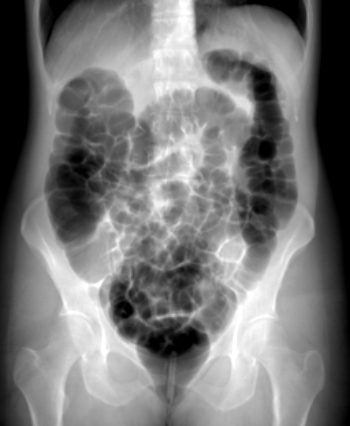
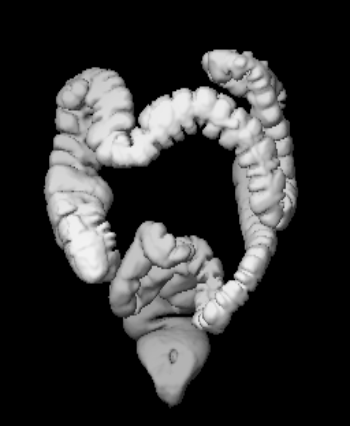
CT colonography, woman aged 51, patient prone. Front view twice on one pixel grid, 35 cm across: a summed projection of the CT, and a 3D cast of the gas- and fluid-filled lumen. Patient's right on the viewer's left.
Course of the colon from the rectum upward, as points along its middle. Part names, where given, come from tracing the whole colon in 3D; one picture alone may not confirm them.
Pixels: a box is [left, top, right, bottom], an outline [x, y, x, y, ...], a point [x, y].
Rectum: [173, 397] to [185, 364] to [181, 339] to [166, 330].
Rectosigmoid region: [166, 330] to [145, 310] to [181, 301].
Sigmoid colon: [181, 301] to [175, 277] to [174, 257] to [147, 279] to [124, 299] to [123, 287] to [140, 254] to [153, 234] to [178, 257] to [199, 254] to [213, 286] to [211, 317] to [222, 310] to [248, 278] to [259, 257].
Sigmoid-descending junction: [259, 257] to [260, 235] to [257, 206] to [257, 186].
Descending colon: [257, 186] to [253, 156] to [270, 124] to [268, 89] to [258, 83] to [224, 69] to [216, 63].
Left colic (splenic) flexure: [216, 63] to [243, 64] to [262, 90] to [266, 108].
Transverse colon: [266, 108] to [279, 140] to [282, 178] to [278, 211] to [265, 190] to [258, 151] to [232, 123] to [196, 107] to [161, 126] to [139, 155] to [111, 142] to [114, 108] to [112, 100].
Hepatic flexure: [112, 100] to [88, 86] to [75, 106].
Ascending colon: [75, 106] to [76, 146] to [74, 183] to [76, 199].
Upper cecum or lowest ascending colon: [76, 199] to [78, 221].
Cecum: [78, 221] to [91, 250].
The colon measures 186 cm along its middle. It holds 1,670 mL of gas and 40 mL of fluid. Widest in the rectum, 4.5 cm. The splenic flexure is 12 cm and the hepatic flexure 10 cm above the iliac crests. The transverse colon dips 2 cm below the iliac crests.